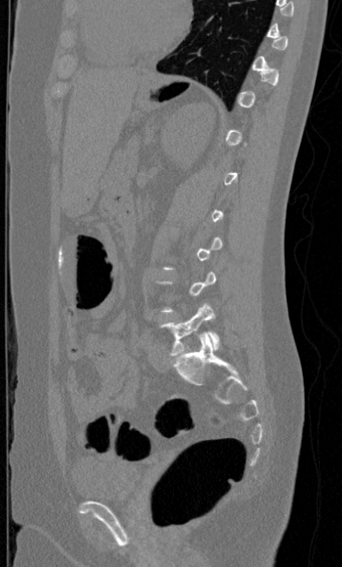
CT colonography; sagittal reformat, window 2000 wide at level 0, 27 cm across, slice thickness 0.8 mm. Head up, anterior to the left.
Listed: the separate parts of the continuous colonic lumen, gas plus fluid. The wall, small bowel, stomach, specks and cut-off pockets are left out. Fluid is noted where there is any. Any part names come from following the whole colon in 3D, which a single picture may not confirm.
Positions are pixels; a box gives two corners and an outline is an SVG path.
Position: prone, as the fluid layers on the anterior side.
The plane lies 2 cm left of the midline. The open lumen of the colon shows in 5 places.
1. Transverse colon: x1=56 y1=234 x2=111 y2=308; 3.9 cm wide; 35% of it is fluid, not tagged, about 20 HU, up to 20 mm deep, fluid at x1=56 y1=234 x2=80 y2=307.
2. Sigmoid colon: x1=74 y1=417 x2=108 y2=451; 2.1 cm wide; part gas, part fluid.
3. Sigmoid colon: x1=116 y1=422 x2=149 y2=460; 2.2 cm wide.
4. Rectum: x1=152 y1=439 x2=245 y2=525; 4.5 cm wide.
5. Sigmoid colon: x1=156 y1=399 x2=192 y2=437; 2.2 cm wide.